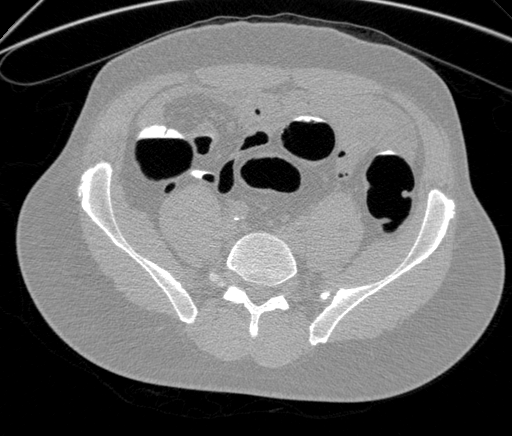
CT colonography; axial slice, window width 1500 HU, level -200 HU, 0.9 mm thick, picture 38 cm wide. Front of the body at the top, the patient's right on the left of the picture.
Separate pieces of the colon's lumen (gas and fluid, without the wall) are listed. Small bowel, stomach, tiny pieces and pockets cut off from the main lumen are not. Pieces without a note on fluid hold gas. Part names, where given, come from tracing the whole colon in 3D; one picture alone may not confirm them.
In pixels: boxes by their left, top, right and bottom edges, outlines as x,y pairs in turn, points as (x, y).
Patient prone (face down): fluid settles along the front wall.
Height: about 3 cm below the iliac crests. The open lumen of the colon shows in 4 places.
1. Cecum near the ascending colon, on the patient's right: (l=136, t=125, r=191, b=178); 3.6 cm wide; 20% of it is fluid, tagged bright, near 730 HU, up to 12 mm deep, fluid at (l=138, t=125, r=183, b=140).
2. Sigmoid colon, near the midline: (l=241, t=158, r=299, b=191); 2.2 cm wide.
3. Sigmoid colon, on the patient's left: (l=282, t=116, r=334, b=159); 3.1 cm wide; about 10% fluid, tagged bright, near 510 HU, up to 6 mm deep, fluid at (l=293, t=116, r=324, b=123).
4. Sigmoid-descending junction, on the patient's left: (l=367, t=156, r=413, b=230); 2.9 cm wide; gas-filled; some tagged residue lies along the wall.